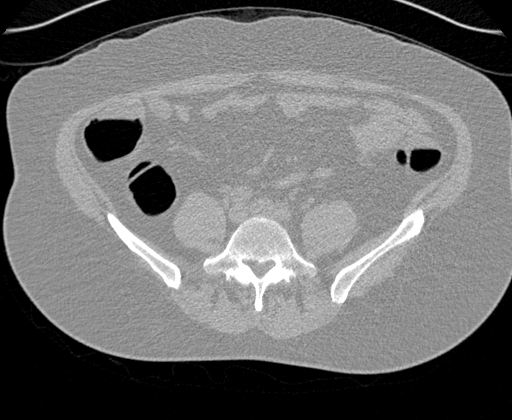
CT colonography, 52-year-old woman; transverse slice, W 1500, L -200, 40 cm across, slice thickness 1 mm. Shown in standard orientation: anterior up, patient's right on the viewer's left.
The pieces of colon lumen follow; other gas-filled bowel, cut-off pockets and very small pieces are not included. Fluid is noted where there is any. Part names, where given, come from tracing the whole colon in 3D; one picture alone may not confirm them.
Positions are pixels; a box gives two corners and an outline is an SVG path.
Position: prone (face down), as the fluid layers on the front side.
Height: about 1 cm below the iliac crests. The open lumen of the colon shows in 5 places.
Cecum, on the patient's right, at x1=85 y1=103 x2=141 y2=160: 3.8 cm wide, 25% of it is fluid, not tagged, about 20 HU, up to 15 mm deep, fluid at x1=91 y1=103 x2=138 y2=121. Ascending colon, on the patient's right, at x1=129 y1=162 x2=149 y2=176: 0.4 cm wide. Ascending colon, on the patient's right, at x1=129 y1=166 x2=175 y2=214: 3.1 cm wide. Sigmoid-descending junction, on the patient's left, at x1=397 y1=151 x2=405 y2=163: 0.6 cm wide. Sigmoid-descending junction, on the patient's left, at x1=409 y1=135 x2=439 y2=170: 2.1 cm wide, 40% of it is fluid, not tagged, about 40 HU, up to 12 mm deep, fluid at x1=409 y1=135 x2=439 y2=150.
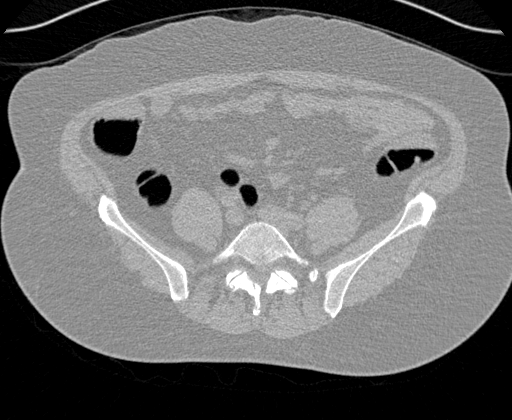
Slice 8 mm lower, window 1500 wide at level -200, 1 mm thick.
7 separate pieces of colon lumen.
Cecum, on the patient's right, at x1=94 y1=104 x2=138 y2=155: 3.2 cm wide, 25% of it is fluid, not tagged, about 40 HU, up to 14 mm deep, fluid at x1=99 y1=104 x2=137 y2=121. Ascending colon, on the patient's right, at x1=137 y1=171 x2=153 y2=183: 0.5 cm wide. Ascending colon, on the patient's right, at x1=140 y1=175 x2=170 y2=204: 1.9 cm wide. Sigmoid colon, near the midline, at x1=221 y1=170 x2=238 y2=184: 1.0 cm wide. Sigmoid colon, near the midline, at x1=240 y1=185 x2=256 y2=205: 1.1 cm wide. Sigmoid-descending junction, on the patient's left, at x1=377 y1=157 x2=392 y2=175: 1.0 cm wide. Sigmoid-descending junction, on the patient's left, at outline M415 134H425L431 138L434 146L430 150L433 153L429 158L423 160L419 155H414L411 164L400 170L388 155L391 150L390 147L397 140Z: 1.9 cm wide, 50% of it is fluid, untagged (50 HU), up to 13 mm deep, fluid at x1=390 y1=134 x2=434 y2=150.
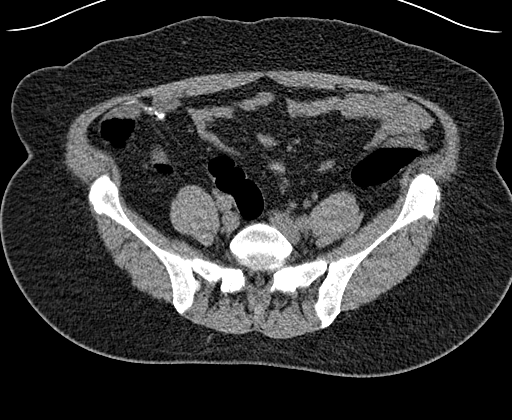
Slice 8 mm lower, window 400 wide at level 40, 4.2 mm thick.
The open lumen of the colon shows in 3 places.
Cecum, on the patient's right, at x1=103 y1=109 x2=131 y2=139: 2.1 cm wide, 35% of it is fluid, untagged (30 HU), up to 10 mm deep, fluid at x1=104 y1=109 x2=130 y2=121. Sigmoid colon, near the midline, at outline M216 159L229 160L232 164L225 170L227 172L236 169L241 171L243 173L242 180L244 182H251L255 186L262 201L261 209L257 214L247 216L242 213L235 196L218 184V174L210 170V164Z: 1.9 cm wide. Sigmoid-descending junction, on the patient's left, at outline M399 138L409 139L411 147L407 149L415 153L405 160L389 177L375 183H357L353 176L355 169L380 150L388 149L385 146L390 140Z: 2.1 cm wide, fluid fills about 15%, not tagged, about 40 HU, up to 9 mm deep, fluid at x1=385 y1=138 x2=411 y2=149.